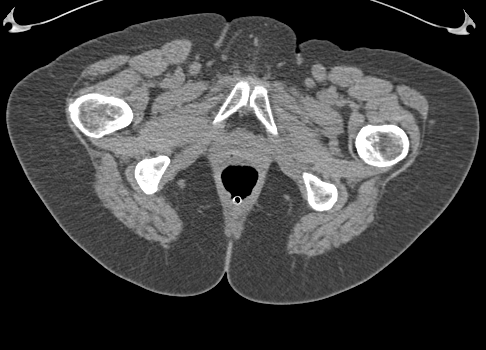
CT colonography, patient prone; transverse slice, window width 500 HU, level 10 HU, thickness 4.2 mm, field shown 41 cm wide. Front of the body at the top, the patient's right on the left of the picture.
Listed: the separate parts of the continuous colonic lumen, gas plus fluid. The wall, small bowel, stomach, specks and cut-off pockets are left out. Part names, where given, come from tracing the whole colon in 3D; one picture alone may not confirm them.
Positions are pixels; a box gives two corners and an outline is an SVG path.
Level: about 19 cm below the iliac crests. Colon lumen: one piece.
1. Rectum, near the midline: x1=222 y1=167 x2=256 y2=197; 2.2 cm wide; gas only.